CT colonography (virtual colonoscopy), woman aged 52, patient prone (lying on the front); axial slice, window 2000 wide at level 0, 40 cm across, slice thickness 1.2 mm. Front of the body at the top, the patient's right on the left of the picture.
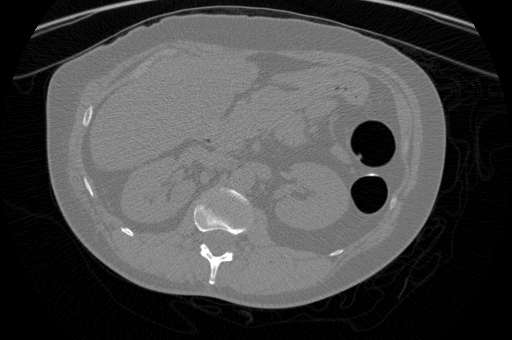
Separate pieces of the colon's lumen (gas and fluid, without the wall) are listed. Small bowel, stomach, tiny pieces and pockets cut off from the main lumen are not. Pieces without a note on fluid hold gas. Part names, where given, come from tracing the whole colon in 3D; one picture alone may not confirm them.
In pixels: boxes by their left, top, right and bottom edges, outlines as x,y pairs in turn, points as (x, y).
The slice lies about 11 cm above the top of the iliac crests. The open lumen of the colon shows in 2 places.
| Part | Side | Place | Width | Content |
| --- | --- | --- | --- | --- |
| transverse colon | on the patient's left | (l=351, t=121, r=394, b=166) | 2.8 cm | gas |
| descending colon | on the patient's left | (l=351, t=177, r=386, b=212) | 2.6 cm | gas, with bright residue at its wall |